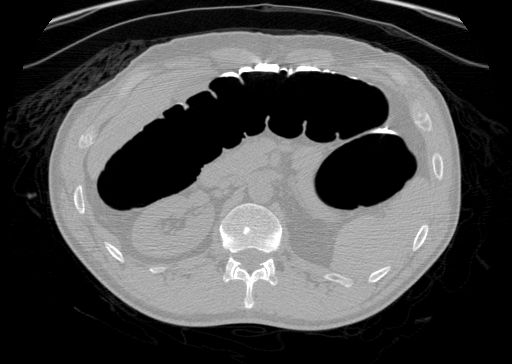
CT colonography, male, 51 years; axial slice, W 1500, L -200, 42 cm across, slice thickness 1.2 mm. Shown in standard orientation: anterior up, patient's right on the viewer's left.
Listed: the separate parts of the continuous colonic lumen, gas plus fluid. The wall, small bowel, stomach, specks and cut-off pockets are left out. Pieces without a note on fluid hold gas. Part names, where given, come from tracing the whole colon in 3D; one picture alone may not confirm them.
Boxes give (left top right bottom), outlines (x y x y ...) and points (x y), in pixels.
The fluid lies against the anterior wall of the bowel, so the patient is prone (face down).
Level: about 12 cm above the iliac crests. Colon lumen: 2 pieces.
1. Transverse colon running into the right colic (hepatic) flexure, across the midline: outline (259 63 287 69 327 69 361 81 382 93 387 115 379 125 349 137 341 138 336 131 332 140 316 141 306 134 306 119 298 135 285 137 270 129 267 114 260 132 249 135 243 131 244 137 237 144 223 146 217 156 200 167 195 180 177 192 126 209 104 201 97 184 101 173 111 157 145 126 164 119 163 113 175 105 186 111 190 107 187 100 201 92 209 92 217 99 209 86 213 80 223 73 253 68); 5.8 cm wide; fluid fills about 5%, contrast-tagged, about 1020 HU, fluid at outline (259 63 276 64 281 68 287 69 294 69 300 66 308 66 320 69 327 69 330 71 328 73 322 73 319 71 298 71 288 77 287 73 284 70 281 70 279 73 271 73 270 71 269 73 265 73 264 71 262 73 258 71 254 71 253 73 243 72 238 79 233 76 220 76 223 73 237 72 241 68 245 67 253 68).
2. Descending colon, on the patient's left: (315 134 415 208); 5.4 cm wide; gas-filled; some tagged residue lies along the wall.